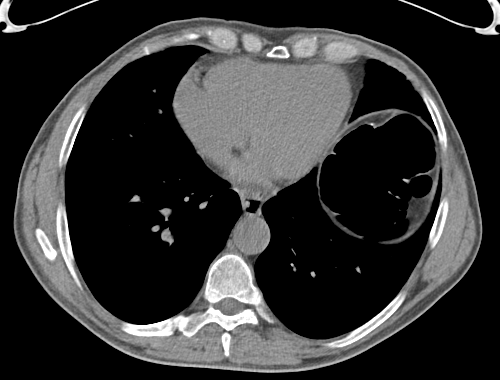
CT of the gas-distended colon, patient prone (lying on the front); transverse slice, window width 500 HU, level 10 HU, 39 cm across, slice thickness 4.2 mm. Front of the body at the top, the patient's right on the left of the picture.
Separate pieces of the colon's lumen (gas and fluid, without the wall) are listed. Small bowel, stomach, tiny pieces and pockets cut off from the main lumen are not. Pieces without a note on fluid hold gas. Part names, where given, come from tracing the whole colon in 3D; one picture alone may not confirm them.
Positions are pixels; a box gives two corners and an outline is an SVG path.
Level: about 25 cm above the iliac crests. Colon lumen: 2 pieces.
| Part | Side | Place | Width |
| --- | --- | --- | --- |
| colonic loop | on the patient's left | outline M399 116L414 119L429 134L431 140L415 135L433 149L432 164L426 170L400 178L406 186L407 198L389 188L385 191L406 203L405 208L396 209L405 213L391 222L394 227L398 225V230L401 228L397 233L374 239L343 222L340 217L344 214L323 199L322 169L329 156L338 154L335 148L346 136L362 126L381 128Z | 5.1 cm |
| colonic loop | on the patient's left | x1=411 y1=176 x2=430 y2=195 | 1.4 cm |